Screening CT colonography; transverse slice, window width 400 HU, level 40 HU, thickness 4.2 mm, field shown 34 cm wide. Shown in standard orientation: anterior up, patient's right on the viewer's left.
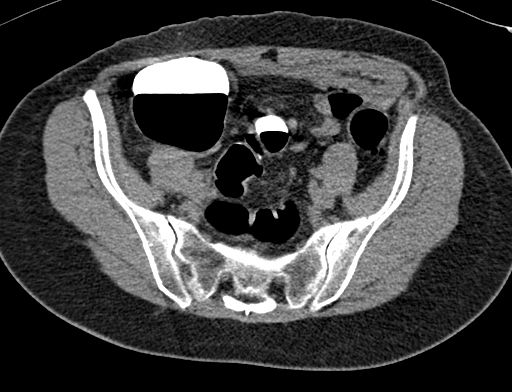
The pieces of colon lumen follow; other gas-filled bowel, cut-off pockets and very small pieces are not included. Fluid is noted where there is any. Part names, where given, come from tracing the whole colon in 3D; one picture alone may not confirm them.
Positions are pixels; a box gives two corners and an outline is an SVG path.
The fluid lies against the front wall of the bowel, so the patient is prone.
Height: about 7 cm below the iliac crests. Colon lumen: 6 pieces.
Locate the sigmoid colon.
Near the midline, x1=208 y1=204 x2=246 y2=230, 1.6 cm wide; near the midline, outline M234 146H241L246 149L252 156L254 164L260 169V172L252 171L244 176L239 181L240 192L232 194L225 192L218 186V183H221L222 180L217 174V170L223 158Z, 1.9 cm wide; near the midline, x1=254 y1=211 x2=294 y2=238, 1.2 cm wide; near the midline, x1=260 y1=117 x2=287 y2=150, 1.7 cm wide, fluid fills about 50%, tagged (950 HU), up to 11 mm deep, fluid at x1=260 y1=117 x2=287 y2=133; on the patient's left, x1=352 y1=111 x2=385 y2=146, 1.9 cm wide.
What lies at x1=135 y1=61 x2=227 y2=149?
Cecum, 5.5 cm wide, fluid fills about 40%, tagged (830 HU), up to 24 mm deep, fluid at x1=135 y1=61 x2=227 y2=96.